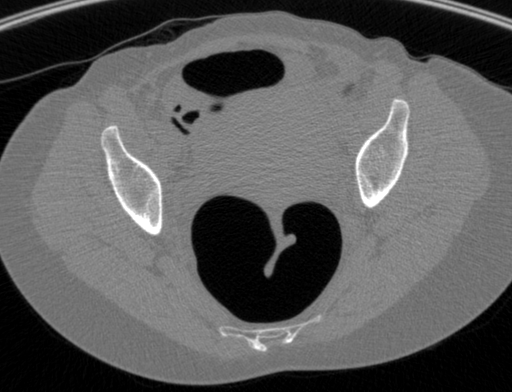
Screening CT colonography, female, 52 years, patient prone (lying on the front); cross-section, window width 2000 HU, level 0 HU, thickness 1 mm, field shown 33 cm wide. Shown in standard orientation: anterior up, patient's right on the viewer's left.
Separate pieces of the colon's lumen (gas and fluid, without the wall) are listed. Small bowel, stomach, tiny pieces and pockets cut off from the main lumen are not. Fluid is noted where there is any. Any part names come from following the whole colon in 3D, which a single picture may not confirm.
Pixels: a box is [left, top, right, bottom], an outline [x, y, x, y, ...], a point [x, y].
Level: about 9 cm below the top of the iliac crests. 2 separate pieces of colon lumen.
1. Transverse colon, near the midline: [183, 50, 282, 95]; 2.6 cm wide.
2. Rectum near the sigmoid colon, across the midline: [192, 197, 340, 321]; 5.0 cm wide.